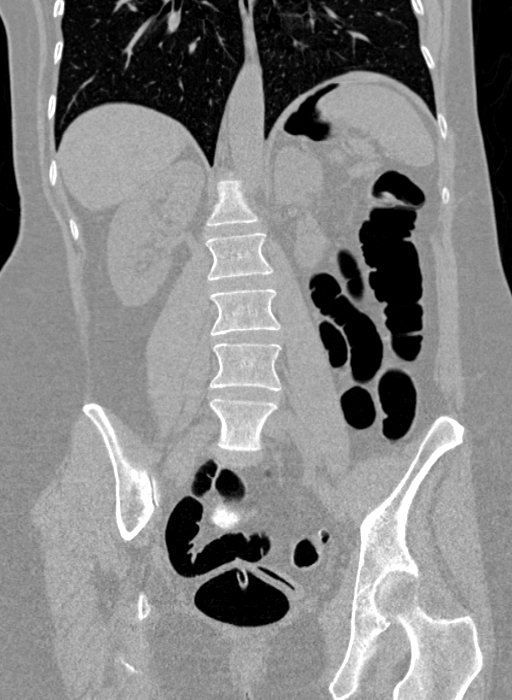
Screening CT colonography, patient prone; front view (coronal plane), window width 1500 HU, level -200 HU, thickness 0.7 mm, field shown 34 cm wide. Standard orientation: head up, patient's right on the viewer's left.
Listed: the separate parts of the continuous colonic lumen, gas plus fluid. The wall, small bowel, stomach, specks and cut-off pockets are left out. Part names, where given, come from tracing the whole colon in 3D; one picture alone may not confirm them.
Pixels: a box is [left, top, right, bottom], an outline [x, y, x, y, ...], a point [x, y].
The open lumen of the colon shows in 6 places.
Rectum, near the midline, at [195, 569, 288, 626]: 2.8 cm wide, no fluid. Sigmoid colon, near the midline, at outline [221, 506, 224, 506, 227, 508, 228, 511, 237, 514, 237, 521, 230, 524, 229, 526, 227, 526, 226, 522, 223, 519, 219, 523, 215, 523, 212, 521, 212, 517, 217, 508]: 0.9 cm wide, filled with fluid, tagged (580 HU). Sigmoid colon, on the patient's left, at [295, 540, 317, 565]: 1.4 cm wide, no fluid. Left colic (splenic) flexure running into the transverse colon, on the patient's left, at [360, 208, 421, 359]: 3.1 cm wide, gas-filled, no fluid. Left colic (splenic) flexure, on the patient's left, at outline [390, 171, 399, 173, 414, 184, 422, 193, 423, 200, 418, 204, 413, 204, 403, 198, 397, 198, 389, 191, 380, 191, 377, 195, 375, 195, 374, 186, 376, 182, 384, 173]: 1.4 cm wide, filled with gas. Descending colon near the sigmoid colon, on the patient's left, at [379, 371, 415, 439]: 2.3 cm wide, no fluid.